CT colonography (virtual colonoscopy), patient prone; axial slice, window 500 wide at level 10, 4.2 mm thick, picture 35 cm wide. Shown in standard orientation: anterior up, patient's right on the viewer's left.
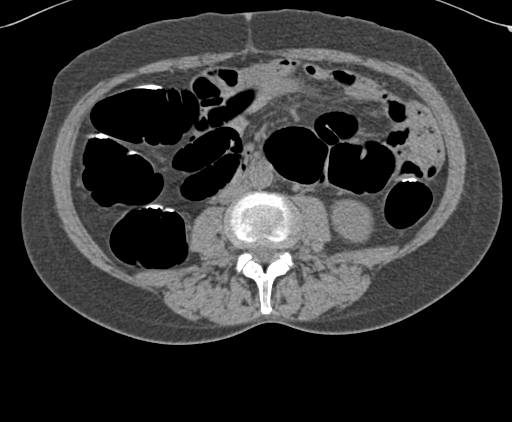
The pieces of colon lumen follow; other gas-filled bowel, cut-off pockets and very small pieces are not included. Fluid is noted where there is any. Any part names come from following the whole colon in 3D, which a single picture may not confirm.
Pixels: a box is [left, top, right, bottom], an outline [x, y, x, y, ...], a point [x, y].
Level: about 4 cm above the iliac crests. 6 separate pieces of colon lumen.
1. Transverse colon near the hepatic flexure, on the patient's right: [83, 140, 161, 204]; 3.1 cm wide; gas, with bright residue at its wall.
2. Transverse colon, on the patient's right: [92, 86, 196, 143]; 3.1 cm wide; a little fluid, tagged bright, near 680 HU, up to 4 mm deep, fluid at [145, 86, 159, 91].
3. Ascending colon near the hepatic flexure, on the patient's right: [111, 208, 183, 267]; 3.1 cm wide; gas-filled; some tagged residue lies along the wall.
4. Sigmoid colon, near the midline: [267, 128, 326, 182]; 3.3 cm wide.
5. Sigmoid colon, on the patient's left: [329, 144, 392, 192]; 2.1 cm wide.
6. Descending colon, on the patient's left: [386, 183, 430, 226]; 2.5 cm wide.